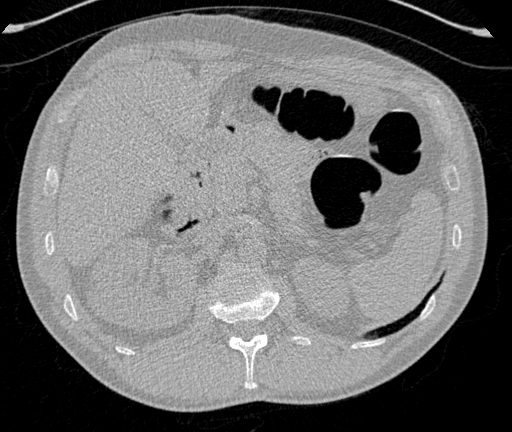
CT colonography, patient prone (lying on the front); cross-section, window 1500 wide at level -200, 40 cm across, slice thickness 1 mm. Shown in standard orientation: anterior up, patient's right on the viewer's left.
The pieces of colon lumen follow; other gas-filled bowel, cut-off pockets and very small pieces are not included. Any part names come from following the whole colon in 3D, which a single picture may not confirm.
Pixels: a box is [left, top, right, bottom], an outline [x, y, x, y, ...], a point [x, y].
The slice lies about 11 cm above the iliac crests. Colon lumen: 4 pieces.
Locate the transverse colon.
Near the midline, [253, 87, 279, 111], 1.2 cm wide, filled with gas; on the patient's left, [278, 88, 353, 140], 3.4 cm wide, filled with gas; on the patient's left, [370, 112, 420, 173], 3.4 cm wide, filled with gas.
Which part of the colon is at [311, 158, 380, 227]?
Descending colon, 3.9 cm wide, gas, with bright residue at its wall.